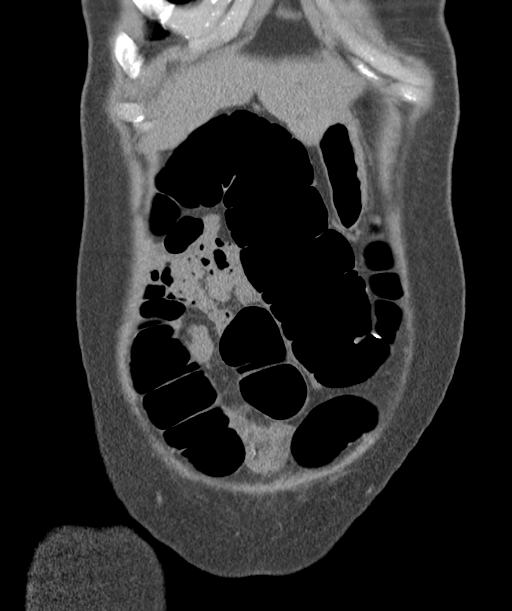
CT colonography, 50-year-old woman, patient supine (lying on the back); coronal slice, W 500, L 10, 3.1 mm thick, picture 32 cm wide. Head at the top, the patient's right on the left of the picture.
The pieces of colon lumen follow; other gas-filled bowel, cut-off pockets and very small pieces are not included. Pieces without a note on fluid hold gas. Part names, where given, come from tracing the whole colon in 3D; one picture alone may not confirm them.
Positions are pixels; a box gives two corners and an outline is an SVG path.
The open lumen of the colon shows in 11 places.
1. Ascending colon, on the patient's right: outline M162 325L170 329L168 340L175 341L187 355V360L180 368L196 366L142 392L135 382V344L141 332Z; 2.8 cm wide.
2. Ascending colon near the cecum, on the patient's right: outline M196 372H199V377L205 379L210 386L213 401L165 428L156 424L146 406L147 395L188 378Z; 2.3 cm wide.
3. Ascending colon near the hepatic flexure, on the patient's right: x1=154 y1=196 x2=175 y2=230; 1.2 cm wide.
4. Transverse colon running into the hepatic flexure, across the midline: outline M235 112L276 125L289 142L301 145L311 180L299 188L314 189L326 213V226L312 238L333 231L349 246L352 267L341 273L361 279L368 306V328L351 341L358 346L371 335L387 346L375 368L357 382H320L296 356L293 343L299 337L287 336L272 310L275 302L265 300V291L248 277L241 251L249 245L234 238L226 212L235 205L224 201L237 172L226 185L219 181L221 194L212 204L193 193L196 204L189 206L159 188L161 173L190 136Z; 4.8 cm wide.
5. Cecum-ascending junction, on the patient's right: outline M211 411L225 417L226 424L222 429L233 431L243 450L241 461L234 470L226 474H213L204 470L185 452L192 447V443L181 447L170 442L166 435L168 430Z; 2.8 cm wide.
6. Sigmoid colon, near the midline: x1=221 y1=307 x2=283 y2=369; 3.0 cm wide.
7. Sigmoid colon, near the midline: x1=241 y1=366 x2=305 y2=417; 3.0 cm wide.
8. Sigmoid colon, on the patient's left: outline M339 398H355L367 403L374 412L372 424L346 440L331 457L315 463L301 462L293 451L297 431L314 409Z; 2.8 cm wide.
9. Transverse colon, on the patient's left: x1=368 y1=247 x2=388 y2=267; 0.9 cm wide.
10. Transverse colon, on the patient's left: x1=373 y1=274 x2=399 y2=296; 1.4 cm wide.
11. Transverse colon, on the patient's left: x1=378 y1=301 x2=398 y2=341; 1.2 cm wide.